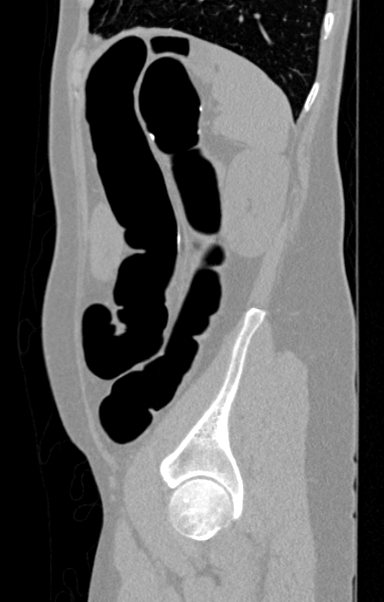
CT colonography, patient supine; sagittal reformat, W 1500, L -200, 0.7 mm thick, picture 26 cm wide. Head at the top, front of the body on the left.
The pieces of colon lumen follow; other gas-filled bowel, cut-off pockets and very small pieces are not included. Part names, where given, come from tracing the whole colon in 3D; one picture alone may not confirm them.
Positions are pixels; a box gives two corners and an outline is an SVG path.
The plane lies 8 cm left of the midline. 4 separate pieces of colon lumen.
| Part | Place | Width | Content |
| --- | --- | --- | --- |
| splenic flexure running into the transverse colon | outline M129 36L142 40L146 49L132 89L134 114L161 172L180 239L163 292L167 318L161 345L147 359L116 376L103 378L93 373L86 362L83 316L90 306L101 305L110 314L113 335L126 332L127 324L118 316V310L124 306L114 299L119 268L129 256L143 254L146 249L127 243L126 228L118 222L106 195L86 117V83L100 57Z | 4.0 cm | almost all gas |
| sigmoid colon near the descending colon | outline M204 268L216 273L220 295L205 328L191 336L197 348L190 366L170 400L157 410L147 409L151 419L139 435L123 443L114 441L101 423V403L119 378L142 371L165 354L194 276Z | 3.3 cm | filled with gas |
| descending colon near the splenic flexure | outline M162 57L181 64L199 100L197 141L189 149L198 150L214 172L220 213L214 232L197 230L189 222L172 169L173 155L158 147L141 114L139 95L143 78L150 64Z | 4.0 cm | gas only |
| descending colon | x1=205 y1=247 x2=222 y2=265 | 1.0 cm | filled with gas |